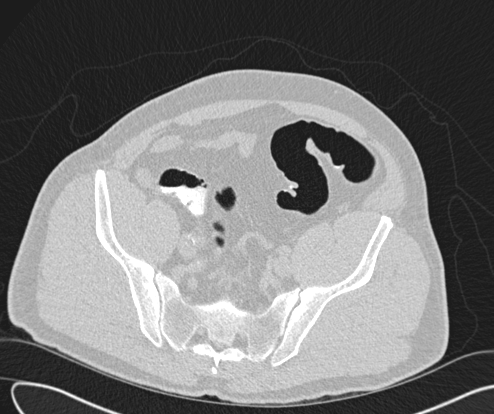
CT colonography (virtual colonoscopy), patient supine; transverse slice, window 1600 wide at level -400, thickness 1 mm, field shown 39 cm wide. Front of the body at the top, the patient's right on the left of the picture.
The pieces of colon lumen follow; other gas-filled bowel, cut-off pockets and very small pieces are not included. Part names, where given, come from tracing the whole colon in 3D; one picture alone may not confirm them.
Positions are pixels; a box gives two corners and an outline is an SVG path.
The slice lies about 8 cm below the top of the iliac crests. The open lumen of the colon shows in 2 places.
| Part | Side | Place | Width | Content |
| --- | --- | --- | --- | --- |
| sigmoid colon near the rectum | near the midline | x1=217 y1=188 x2=234 y2=206 | 1.1 cm | gas only |
| sigmoid colon | on the patient's left | outline M299 121L344 133L373 159L369 175L352 181L343 172L345 164H335L331 154L321 150L309 136L304 149L315 158L327 188L326 200L310 213L279 205L278 194L282 191L294 198L297 195L294 189L299 184L278 167L271 151L275 132Z | 2.6 cm | gas-filled, no fluid |